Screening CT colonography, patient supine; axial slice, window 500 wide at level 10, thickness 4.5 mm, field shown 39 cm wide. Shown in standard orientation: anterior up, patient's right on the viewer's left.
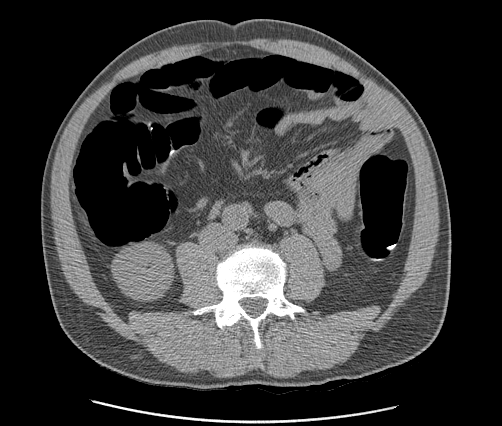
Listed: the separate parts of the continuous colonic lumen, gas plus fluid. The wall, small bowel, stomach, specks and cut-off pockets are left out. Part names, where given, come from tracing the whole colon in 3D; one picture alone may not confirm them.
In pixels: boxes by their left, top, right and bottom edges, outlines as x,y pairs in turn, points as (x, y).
Level: about 2 cm above the top of the iliac crests. Colon lumen: 3 pieces.
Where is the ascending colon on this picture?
On the patient's right, (l=74, t=122, r=168, b=244), 4.0 cm wide, filled with gas; on the patient's right, (l=153, t=127, r=168, b=158), 1.1 cm wide, filled with gas.
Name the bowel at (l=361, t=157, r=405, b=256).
Descending colon, 3.4 cm wide, gas-filled; some tagged residue lies along the wall.